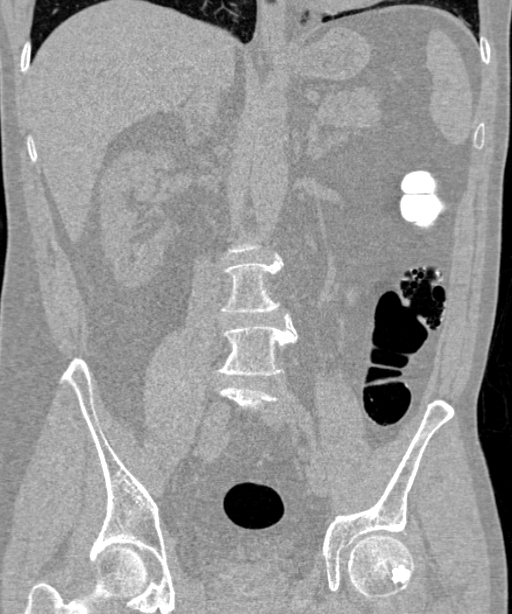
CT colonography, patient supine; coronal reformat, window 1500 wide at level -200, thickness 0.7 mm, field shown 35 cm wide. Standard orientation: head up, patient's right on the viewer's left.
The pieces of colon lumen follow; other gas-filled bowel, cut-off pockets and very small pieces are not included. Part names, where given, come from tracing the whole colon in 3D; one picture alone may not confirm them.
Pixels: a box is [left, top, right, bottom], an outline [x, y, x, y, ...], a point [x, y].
Colon lumen: 5 pieces.
1. Upper rectum or lowest sigmoid colon, near the midline: [224, 483, 283, 528]; 3.0 cm wide; no fluid.
2. Sigmoid-descending junction, on the patient's left: [364, 383, 409, 424]; 2.6 cm wide; gas only.
3. Sigmoid-descending junction, on the patient's left: [367, 368, 400, 381]; 0.8 cm wide; no fluid.
4. Descending colon, on the patient's left: outline [414, 270, 440, 273, 442, 279, 436, 285, 443, 289, 444, 299, 437, 318, 439, 324, 430, 327, 427, 318, 418, 313, 415, 318, 425, 329, 426, 336, 414, 352, 400, 354, 407, 358, 405, 364, 397, 367, 373, 362, 372, 351, 378, 348, 373, 342, 378, 302, 383, 294, 393, 292, 400, 304, 408, 308, 413, 294, 405, 297, 403, 291, 405, 293, 406, 289, 401, 285, 407, 273]; 3.1 cm wide; almost all gas.
5. Descending colon, on the patient's left: [400, 170, 443, 228]; 2.5 cm wide; fluid-filled, almost no gas, tagged (1020 HU).